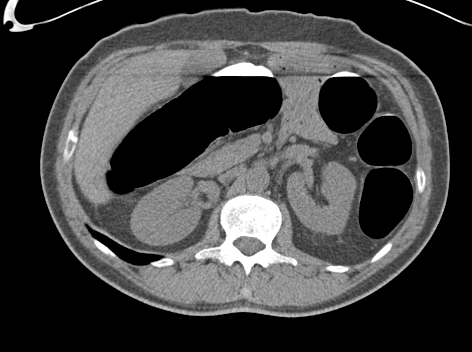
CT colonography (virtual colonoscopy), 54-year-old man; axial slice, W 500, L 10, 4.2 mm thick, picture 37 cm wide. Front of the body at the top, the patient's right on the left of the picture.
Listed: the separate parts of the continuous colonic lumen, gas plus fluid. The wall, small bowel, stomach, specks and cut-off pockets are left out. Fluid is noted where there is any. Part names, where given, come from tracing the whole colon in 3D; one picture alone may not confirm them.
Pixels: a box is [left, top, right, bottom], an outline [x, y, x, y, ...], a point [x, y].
The fluid lies against the anterior wall of the bowel, so the patient is prone.
The slice lies about 11 cm above the iliac crests. Colon lumen: 5 pieces.
1. Colonic loop, on the patient's right: [109, 174, 129, 191]; 0.7 cm wide.
2. Colonic loop, on the patient's right: outline [240, 63, 263, 67, 272, 74, 279, 92, 279, 105, 273, 115, 267, 112, 264, 121, 237, 130, 226, 121, 225, 133, 213, 138, 188, 162, 144, 184, 132, 184, 112, 166, 125, 139, 147, 118, 193, 86]; 4.8 cm wide; fluid fills about 5%, tagged bright, near 750 HU, up to 13 mm deep, fluid at [213, 63, 273, 79].
3. Colonic loop, on the patient's left: [320, 72, 375, 131]; 4.1 cm wide; fluid fills about 5%, tagged bright, near 600 HU, up to 5 mm deep, fluid at [332, 72, 357, 77].
4. Colonic loop, on the patient's left: [359, 117, 410, 164]; 3.5 cm wide.
5. Colonic loop, on the patient's left: [360, 170, 410, 237]; 3.7 cm wide.